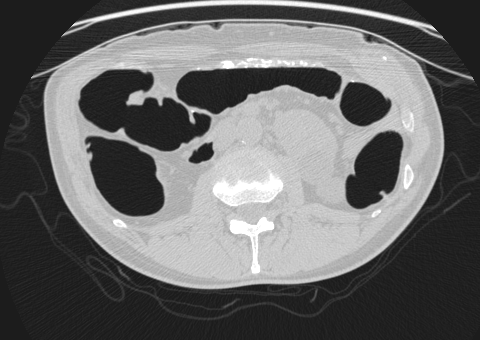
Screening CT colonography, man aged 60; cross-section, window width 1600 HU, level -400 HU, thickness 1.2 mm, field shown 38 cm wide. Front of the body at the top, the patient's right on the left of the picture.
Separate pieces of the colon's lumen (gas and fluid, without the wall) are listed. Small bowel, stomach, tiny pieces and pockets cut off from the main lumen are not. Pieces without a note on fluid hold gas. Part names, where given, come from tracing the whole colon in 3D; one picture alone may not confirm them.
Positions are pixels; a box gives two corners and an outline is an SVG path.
The fluid lies against the front wall of the bowel, so the patient is prone (face down).
Height: about 8 cm above the top of the iliac crests. The open lumen of the colon shows in 5 places.
1. Transverse colon, on the patient's right: outline M116 63L145 66L147 71L142 73L152 76L148 89L128 94L127 106H141L152 98L160 107L168 98L186 110L193 125L194 113L208 116V128L174 149L163 150L130 137L123 126L110 131L88 119L79 105L82 89Z; 3.5 cm wide; fluid fills about 5%, about 100 HU, up to 8 mm deep, fluid at x1=107 y1=63 x2=147 y2=72.
2. Ascending colon, on the patient's right: x1=86 y1=137 x2=163 y2=215; 4.5 cm wide.
3. Transverse colon, across the midline: outline M249 58L316 62L340 77L339 87L329 98L295 85L280 84L250 92L243 100L216 113L179 98V81L197 67Z; 3.5 cm wide; fluid fills about 15%, tagged bright, near 260 HU, up to 10 mm deep, fluid at x1=201 y1=58 x2=322 y2=70.
4. Transverse colon, on the patient's left: x1=340 y1=83 x2=390 y2=125; 3.1 cm wide.
5. Descending colon, on the patient's left: x1=346 y1=132 x2=402 y2=207; 3.3 cm wide.